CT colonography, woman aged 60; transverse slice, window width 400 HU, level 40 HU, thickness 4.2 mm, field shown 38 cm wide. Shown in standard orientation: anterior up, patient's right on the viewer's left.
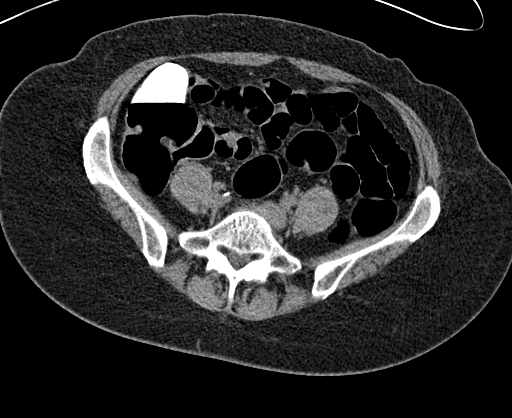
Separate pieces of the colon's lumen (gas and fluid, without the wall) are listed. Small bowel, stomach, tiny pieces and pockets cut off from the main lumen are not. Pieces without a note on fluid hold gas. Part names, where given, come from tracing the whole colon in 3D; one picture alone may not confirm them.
Positions are pixels; a box gives two corners and an outline is an SVG path.
Patient prone (face down): fluid settles along the anterior wall.
Level: about 2 cm below the top of the iliac crests. 4 separate pieces of colon lumen.
1. Cecum, on the patient's right: outline M167 62L183 69V105L196 122L179 144L167 132L157 139V146L167 153L169 170L161 189L151 192L138 173L126 165L124 145L128 137L145 136L146 123L138 120L129 124V111L144 81Z; 3.5 cm wide; 30% of it is fluid, contrast-tagged, about 840 HU, up to 32 mm deep, fluid at x1=132 y1=62 x2=184 y2=104.
2. Sigmoid colon, near the midline: x1=234 y1=156 x2=279 y2=195; 2.6 cm wide.
3. Sigmoid colon, on the patient's left: x1=288 y1=132 x2=335 y2=169; 2.2 cm wide.
4. Sigmoid-descending junction, on the patient's left: x1=353 y1=202 x2=395 y2=232; 2.2 cm wide.
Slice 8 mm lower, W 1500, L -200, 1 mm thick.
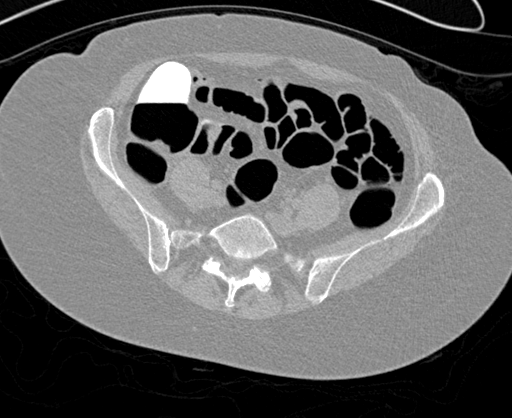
6 separate pieces of colon lumen.
1. Cecum, on the patient's right: outline M129 143L141 145L163 159L166 167L162 180L158 182L151 181L130 165L127 155V145Z; 1.9 cm wide.
2. Cecum, on the patient's right: x1=131 y1=62 x2=197 y2=151; 3.9 cm wide; about 40% fluid, tagged (860 HU), up to 33 mm deep, fluid at x1=136 y1=62 x2=187 y2=105.
3. Sigmoid colon, near the midline: x1=227 y1=186 x2=243 y2=205; 0.8 cm wide.
4. Sigmoid colon, near the midline: x1=235 y1=160 x2=276 y2=200; 2.6 cm wide.
5. Sigmoid colon, on the patient's left: x1=283 y1=133 x2=333 y2=167; 2.5 cm wide.
6. Sigmoid-descending junction, on the patient's left: x1=350 y1=189 x2=394 y2=226; 2.6 cm wide.
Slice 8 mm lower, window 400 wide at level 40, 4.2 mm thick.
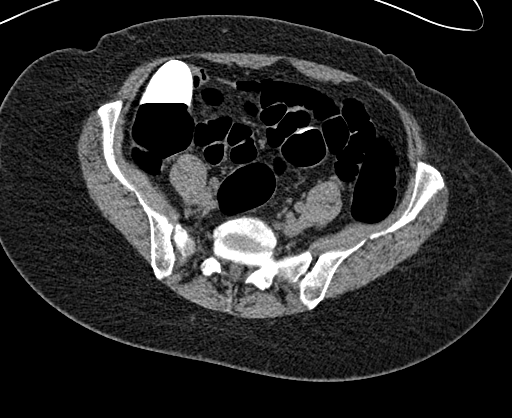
5 separate pieces of colon lumen.
1. Cecum, on the patient's right: x1=133 y1=60 x2=192 y2=157; 3.8 cm wide; about 40% fluid, tagged bright, near 830 HU, up to 35 mm deep, fluid at x1=141 y1=60 x2=188 y2=106.
2. Cecum, on the patient's right: outline M135 150L139 153L150 155L158 160L159 165L157 170L151 171L143 166L136 159L134 155Z; 1.0 cm wide.
3. Sigmoid colon, near the midline: x1=219 y1=164 x2=274 y2=212; 2.9 cm wide.
4. Sigmoid colon, on the patient's left: x1=282 y1=130 x2=324 y2=165; 2.3 cm wide; gas-filled; some tagged residue lies along the wall.
5. Sigmoid-descending junction, on the patient's left: x1=352 y1=141 x2=394 y2=220; 2.8 cm wide.